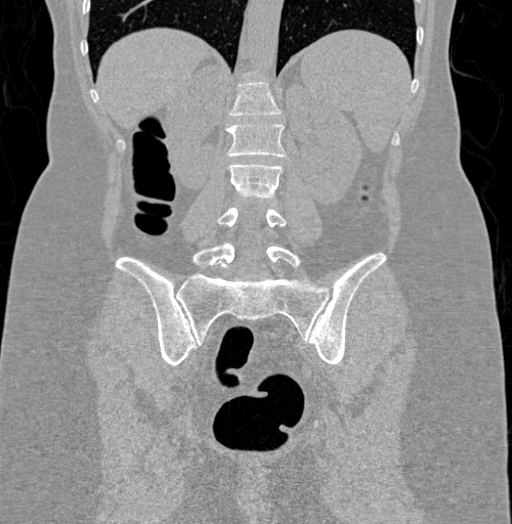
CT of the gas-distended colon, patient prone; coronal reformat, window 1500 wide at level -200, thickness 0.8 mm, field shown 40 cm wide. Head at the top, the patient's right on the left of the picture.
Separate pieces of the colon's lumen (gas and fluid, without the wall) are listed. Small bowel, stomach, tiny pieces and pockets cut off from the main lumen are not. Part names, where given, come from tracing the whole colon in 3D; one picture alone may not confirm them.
Boxes give (left top right bottom), outlines (x y x y ...) and points (x y), in pixels.
The open lumen of the colon shows in 4 places.
1. Right colic (hepatic) flexure running into the ascending colon, on the patient's right: (133 118 174 200); 2.7 cm wide; gas-filled, no fluid.
2. Ascending colon, on the patient's right: (135 202 170 234); 1.6 cm wide; no fluid.
3. Rectum, near the midline: (213 375 303 450); 4.0 cm wide; gas-filled, no fluid.
4. Upper rectum or lowest sigmoid colon, near the midline: outline (240 326 251 333 252 343 245 362 239 367 231 366 224 369 224 374 232 375 237 380 237 384 228 386 227 384 223 384 219 378 216 361 226 333 233 328 237 330); 2.2 cm wide; gas only.